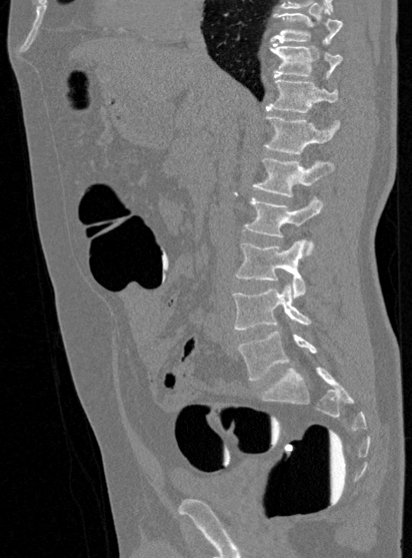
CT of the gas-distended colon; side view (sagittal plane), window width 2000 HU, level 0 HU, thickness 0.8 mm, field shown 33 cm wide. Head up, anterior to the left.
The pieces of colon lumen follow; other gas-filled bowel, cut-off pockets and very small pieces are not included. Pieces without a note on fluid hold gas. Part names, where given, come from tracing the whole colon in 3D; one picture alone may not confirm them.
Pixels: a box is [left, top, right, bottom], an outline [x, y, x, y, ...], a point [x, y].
Position: supine (lying on the back), as the fluid layers on the posterior side.
The plane lies 2 cm right of the midline. Colon lumen: 7 pieces.
1. Loop of colon: [69, 72, 86, 108]; 1.2 cm wide.
2. Loop of colon: [79, 185, 129, 224]; 2.7 cm wide.
3. Loop of colon: [87, 224, 110, 237]; 0.6 cm wide.
4. Loop of colon: [90, 216, 167, 290]; 4.5 cm wide; under 5% fluid, tagged (740 HU), up to 6 mm deep, fluid at [161, 253, 167, 277].
5. Loop of colon: [175, 405, 229, 471]; 3.0 cm wide; about 5% fluid, tagged bright, near 590 HU, up to 7 mm deep, fluid at [221, 444, 229, 466].
6. Loop of colon: [221, 407, 279, 452]; 3.1 cm wide; about 15% fluid, tagged bright, near 810 HU, up to 9 mm deep, fluid at [269, 416, 279, 444].
7. Loop of colon: [264, 425, 345, 517]; 5.1 cm wide; fluid fills about 20%, tagged (920 HU), up to 15 mm deep, fluid at [327, 429, 345, 506].